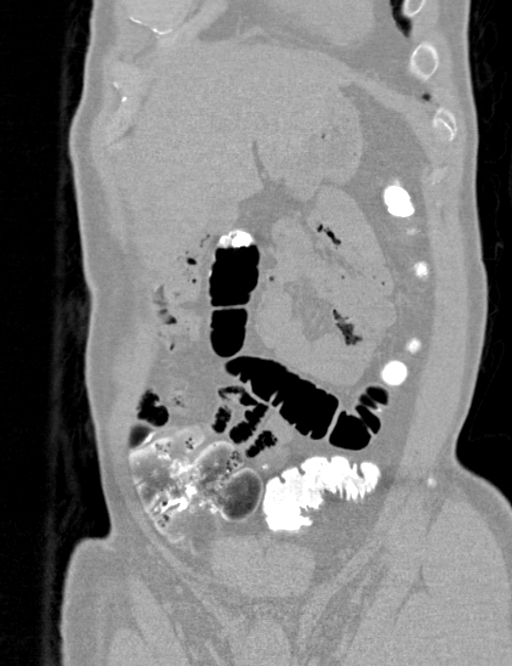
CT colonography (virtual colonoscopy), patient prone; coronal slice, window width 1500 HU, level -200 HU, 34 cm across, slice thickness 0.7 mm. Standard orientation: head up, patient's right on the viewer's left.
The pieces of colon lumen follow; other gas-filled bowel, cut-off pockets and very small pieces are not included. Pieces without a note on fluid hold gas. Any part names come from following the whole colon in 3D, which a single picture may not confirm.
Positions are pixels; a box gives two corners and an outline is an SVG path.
Colon lumen: 9 pieces.
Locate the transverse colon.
On the patient's right, x1=210 y1=230 x2=258 y2=305, 2.9 cm wide, about 15% fluid, contrast-tagged, about 980 HU, fluid at x1=218 y1=230 x2=251 y2=248; on the patient's right, x1=211 y1=309 x2=246 y2=356, 2.1 cm wide; across the midline, outline M238 357L278 363L288 373L333 396L337 404L322 437H311L312 429L306 434L301 433L296 422L291 423L282 415L280 411L284 401L273 404L277 390L265 400L254 392L250 378L244 382L240 371L236 375L228 371L227 363Z, 2.7 cm wide; on the patient's left, outline M358 406L365 407L378 419L379 426L376 432L365 423L369 438L367 443L359 449H350L349 447L331 443L330 436L342 412L346 416L358 419L362 418L356 409Z, 2.0 cm wide; on the patient's left, x1=361 y1=388 x2=385 y2=406, 0.8 cm wide; on the patient's left, x1=381 y1=361 x2=406 y2=383, 1.4 cm wide, filled with fluid, tagged (840 HU); on the patient's left, x1=384 y1=185 x2=413 y2=217, 1.6 cm wide, filled with fluid, tagged bright, near 1400 HU.
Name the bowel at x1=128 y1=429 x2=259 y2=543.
Cecum, 5.1 cm wide, both gas and fluid.
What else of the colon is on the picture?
Sigmoid colon, on the patient's left, outline M312 457H343L355 465L358 473L360 464L372 463L377 467V484L372 491L356 498L324 490L317 507L304 502L298 508L310 523L305 522L296 533L271 530L262 505L268 482Z, 2.5 cm wide, fluid-filled, almost no gas, tagged bright, near 700 HU.